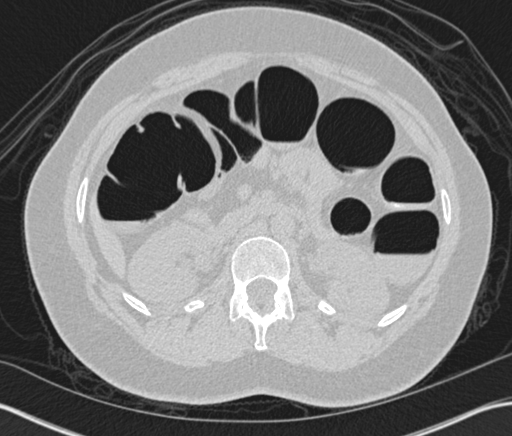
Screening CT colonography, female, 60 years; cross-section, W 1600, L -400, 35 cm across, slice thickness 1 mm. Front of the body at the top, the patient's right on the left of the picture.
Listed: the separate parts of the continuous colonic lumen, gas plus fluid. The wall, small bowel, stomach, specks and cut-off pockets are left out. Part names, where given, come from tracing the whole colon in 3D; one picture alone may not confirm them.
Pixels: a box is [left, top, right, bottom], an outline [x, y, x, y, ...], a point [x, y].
The fluid lies against the back wall of the bowel, so the patient is supine (face up).
The slice lies about 11 cm above the iliac crests. 7 separate pieces of colon lumen.
1. Ascending colon near the hepatic flexure, on the patient's right: outline [157, 112, 170, 116, 178, 129, 178, 116, 197, 128, 213, 155, 213, 174, 203, 186, 189, 191, 179, 172, 179, 196, 165, 208, 154, 210, 142, 231, 120, 237, 105, 218, 102, 222, 99, 187, 105, 176, 122, 184, 109, 170, 108, 162, 127, 130, 134, 125, 137, 132, 143, 133, 142, 120]; 4.4 cm wide; about 5% fluid, untagged (10 HU), up to 13 mm deep, fluid at [106, 219, 149, 237].
2. Transverse colon, near the midline: [235, 82, 254, 123]; 1.3 cm wide; no fluid.
3. Transverse colon, near the midline: [258, 67, 317, 140]; 4.0 cm wide; no fluid.
4. Transverse colon, on the patient's left: [317, 98, 394, 170]; 4.6 cm wide; gas-filled, no fluid.
5. Sigmoid colon, on the patient's left: [331, 198, 369, 233]; 2.3 cm wide; gas-filled, no fluid.
6. Descending colon, on the patient's left: [372, 211, 438, 282]; 4.0 cm wide; 40% of it is fluid, untagged (40 HU), up to 22 mm deep, fluid at [372, 251, 433, 282].
7. Sigmoid colon, on the patient's left: [382, 158, 435, 206]; 3.2 cm wide; fluid fills about 10%, not tagged, about 60 HU, up to 5 mm deep, fluid at [396, 200, 433, 206].
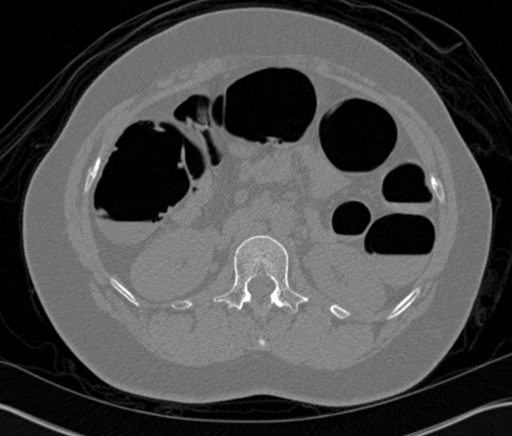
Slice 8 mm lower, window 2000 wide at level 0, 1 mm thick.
7 separate pieces of colon lumen.
1. Ascending colon, on the patient's right: outline [145, 121, 151, 122, 157, 132, 166, 130, 161, 123, 174, 127, 199, 151, 203, 169, 194, 177, 182, 143, 176, 167, 187, 176, 186, 192, 165, 211, 157, 213, 160, 224, 149, 237, 135, 243, 119, 243, 98, 224, 95, 191, 111, 154, 118, 149, 115, 145, 119, 138, 131, 125]; 5.1 cm wide; fluid fills about 15%, not tagged, about 20 HU, up to 25 mm deep, fluid at [97, 207, 160, 243].
2. Transverse colon, on the patient's right: [212, 96, 222, 124]; 0.7 cm wide; no fluid.
3. Transverse colon, near the midline: [225, 68, 315, 142]; 4.6 cm wide; gas-filled, no fluid.
4. Transverse colon, on the patient's left: [320, 99, 396, 170]; 4.7 cm wide; filled with gas.
5. Sigmoid colon, on the patient's left: [333, 202, 369, 234]; 2.2 cm wide; gas-filled, no fluid.
6. Descending colon, on the patient's left: [365, 214, 434, 284]; 4.0 cm wide; fluid fills about 35%, not tagged, about 40 HU, up to 23 mm deep, fluid at [369, 252, 431, 284].
7. Sigmoid colon, on the patient's left: [379, 164, 435, 211]; 2.8 cm wide; fluid fills about 25%, untagged (80 HU), fluid at [379, 190, 435, 211].
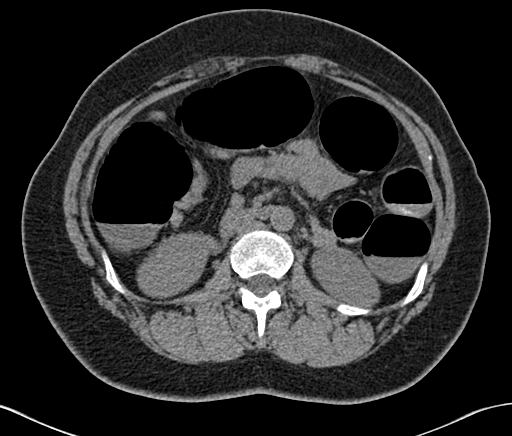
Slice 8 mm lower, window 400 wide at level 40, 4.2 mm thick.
The open lumen of the colon shows in 6 places.
1. Ascending colon, on the patient's right: [93, 124, 191, 252]; 4.5 cm wide; fluid fills about 20%, not tagged, about 30 HU, up to 23 mm deep, fluid at [95, 219, 167, 252].
2. Transverse colon, across the midline: [182, 68, 311, 152]; 5.1 cm wide; under 5% fluid, up to 4 mm deep, fluid at [236, 147, 251, 152].
3. Transverse colon, on the patient's left: [321, 98, 396, 169]; 4.3 cm wide; no fluid.
4. Sigmoid colon, on the patient's left: [334, 202, 371, 236]; 2.2 cm wide; gas only.
5. Descending colon, on the patient's left: [363, 216, 428, 281]; 4.1 cm wide; 40% of it is fluid, not tagged, about 40 HU, up to 21 mm deep, fluid at [365, 252, 425, 281].
6. Sigmoid colon, on the patient's left: [379, 171, 435, 214]; 2.7 cm wide; about 35% fluid, not tagged, about 60 HU, fluid at [379, 189, 435, 214].